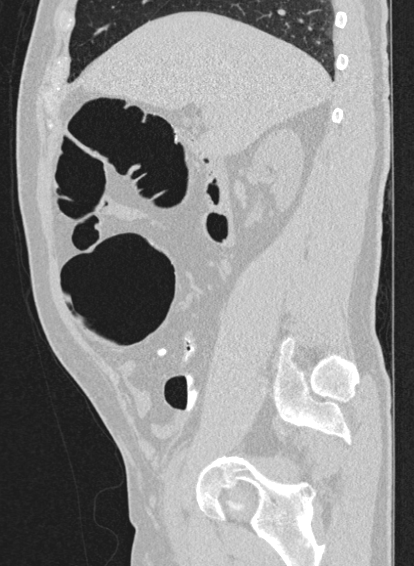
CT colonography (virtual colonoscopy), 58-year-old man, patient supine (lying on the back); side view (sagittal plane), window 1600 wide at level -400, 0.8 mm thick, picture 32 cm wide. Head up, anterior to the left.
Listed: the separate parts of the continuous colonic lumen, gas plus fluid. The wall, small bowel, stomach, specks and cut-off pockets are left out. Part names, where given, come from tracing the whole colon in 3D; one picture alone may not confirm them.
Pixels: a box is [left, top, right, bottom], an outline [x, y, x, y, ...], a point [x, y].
The plane lies 6 cm right of the midline. 3 separate pieces of colon lumen.
Transverse colon near the right colic (hepatic) flexure at [55, 137, 105, 218]: 3.5 cm wide, gas only. Cecum at [61, 233, 174, 344]: 7.5 cm wide, filled with gas. Right colic (hepatic) flexure running into the ascending colon at outline [99, 98, 124, 100, 124, 110, 138, 107, 143, 114, 141, 123, 151, 115, 169, 124, 173, 142, 182, 147, 187, 171, 185, 191, 178, 203, 158, 206, 154, 200, 167, 189, 149, 198, 143, 196, 143, 188, 137, 182, 147, 173, 132, 178, 141, 167, 139, 163, 122, 174, 108, 157, 70, 132, 68, 125, 81, 107]: 4.0 cm wide, gas-filled, no fluid.